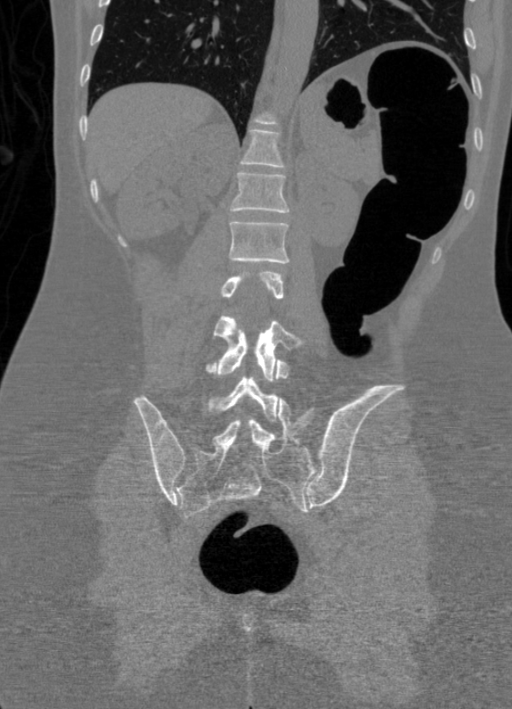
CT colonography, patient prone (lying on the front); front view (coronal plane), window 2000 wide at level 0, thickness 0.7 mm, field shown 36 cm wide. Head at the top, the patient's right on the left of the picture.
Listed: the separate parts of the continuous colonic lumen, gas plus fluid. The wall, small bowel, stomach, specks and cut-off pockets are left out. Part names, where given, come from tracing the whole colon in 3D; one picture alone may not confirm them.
Boxes give (left top right bottom), outlines (x y x y ...) and points (x y), in pixels.
The open lumen of the colon shows in 2 places.
Loop of colon, near the midline, at (200 513 297 593): 4.3 cm wide, no fluid. Loop of colon, on the patient's left, at outline (404 48 432 52 445 60 455 74 446 89 458 84 467 102 463 142 457 146 465 155 464 178 457 205 439 230 426 238 404 234 420 245 412 269 391 301 361 315 358 334 369 338 368 350 347 354 332 336 323 306 324 288 330 275 345 265 346 249 366 197 381 180 397 182 394 174 385 171 383 162 380 113 389 109 372 105 368 82 371 67 381 53): 5.5 cm wide, gas only.